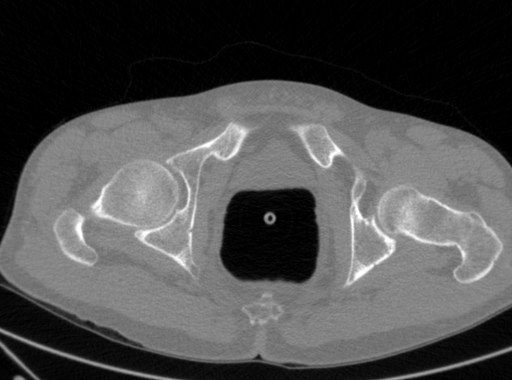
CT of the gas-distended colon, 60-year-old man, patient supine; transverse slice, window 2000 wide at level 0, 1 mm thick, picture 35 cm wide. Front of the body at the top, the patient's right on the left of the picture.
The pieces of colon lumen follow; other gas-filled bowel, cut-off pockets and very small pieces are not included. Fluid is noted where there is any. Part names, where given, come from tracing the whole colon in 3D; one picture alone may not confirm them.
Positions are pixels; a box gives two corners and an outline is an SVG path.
Level: about 16 cm below the iliac crests. Colon lumen: one piece.
| Part | Side | Place | Width |
| --- | --- | --- | --- |
| rectum | near the midline | x1=221 y1=190 x2=317 y2=281 | 5.9 cm |